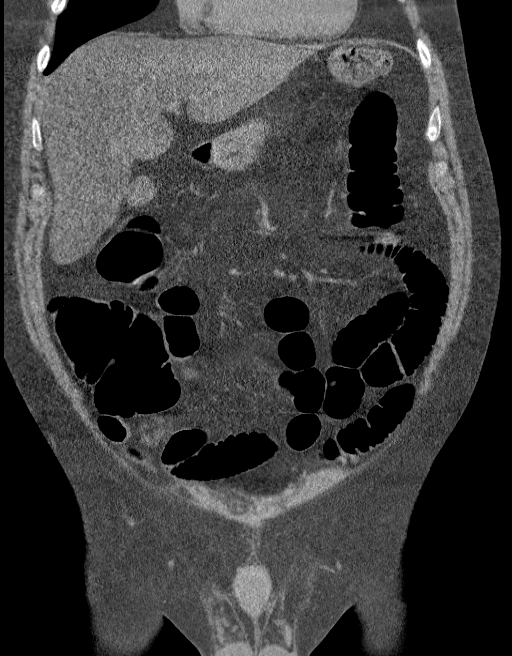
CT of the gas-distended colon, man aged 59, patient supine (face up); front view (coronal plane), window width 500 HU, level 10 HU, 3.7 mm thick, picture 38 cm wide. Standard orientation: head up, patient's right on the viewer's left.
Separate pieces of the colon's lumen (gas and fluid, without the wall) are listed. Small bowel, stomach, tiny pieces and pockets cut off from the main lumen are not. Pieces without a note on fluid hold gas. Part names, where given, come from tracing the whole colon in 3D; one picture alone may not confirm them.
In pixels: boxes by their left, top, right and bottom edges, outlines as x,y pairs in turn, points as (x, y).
6 separate pieces of colon lumen.
1. Colon, on the patient's right: outline (74,300,101,304,108,311,113,310,113,302,120,303,124,314,130,309,127,331,140,317,155,325,166,356,158,368,168,364,171,379,179,388,171,405,150,412,136,409,128,416,100,411,95,401,97,385,109,369,118,365,119,358,111,355,92,382,89,370,83,369,78,375,78,366,57,331,62,312); 4.3 cm wide.
2. Colon, on the patient's right: (l=97, t=233, r=160, b=280); 3.0 cm wide.
3. Colon, on the patient's right: (l=133, t=217, r=155, b=229); 0.6 cm wide.
4. Colon, on the patient's left: (l=325, t=442, r=337, b=456); 0.9 cm wide.
5. Colon, on the patient's left: outline (403,386,408,386,412,395,408,408,399,421,373,444,368,443,362,450,354,445,352,451,347,451,338,439,340,432,345,431,349,425,354,426,359,419,362,419,369,430,372,429,373,425,368,417,371,410,375,407,384,410,386,407,380,402,381,399,396,387); 1.8 cm wide.
6. Colon, on the patient's left: (l=348, t=94, r=401, b=225); 3.2 cm wide.